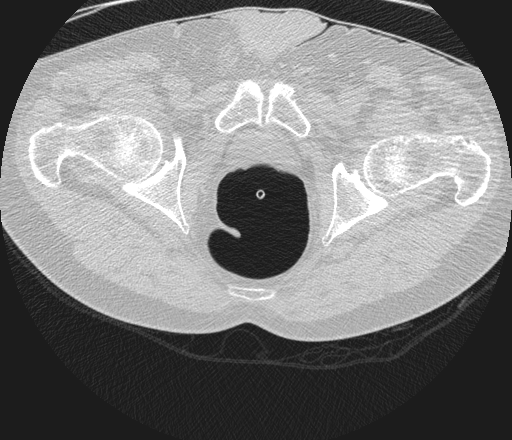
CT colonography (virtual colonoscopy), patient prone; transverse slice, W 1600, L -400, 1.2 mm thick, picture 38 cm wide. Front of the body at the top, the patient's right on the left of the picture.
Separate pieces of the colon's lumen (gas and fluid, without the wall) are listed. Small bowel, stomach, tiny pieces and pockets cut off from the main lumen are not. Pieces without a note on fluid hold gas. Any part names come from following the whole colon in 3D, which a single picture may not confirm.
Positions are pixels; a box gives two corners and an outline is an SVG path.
Level: about 16 cm below the iliac crests. The open lumen of the colon shows in one place.
1. Rectum, near the midline: x1=209 y1=167 x2=308 y2=278; 5.5 cm wide.
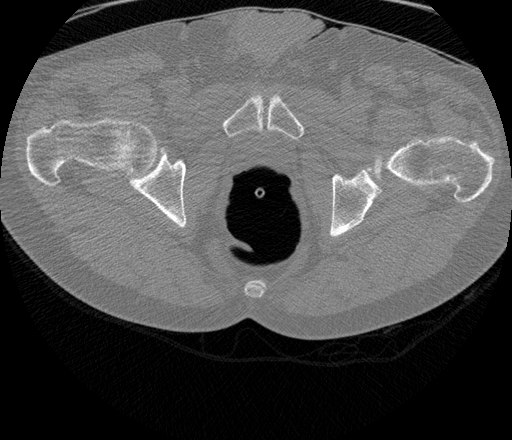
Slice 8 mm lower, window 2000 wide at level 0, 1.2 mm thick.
Colon lumen: one piece.
1. Rectum, near the midline: x1=226 y1=168 x2=299 y2=264; 4.8 cm wide.
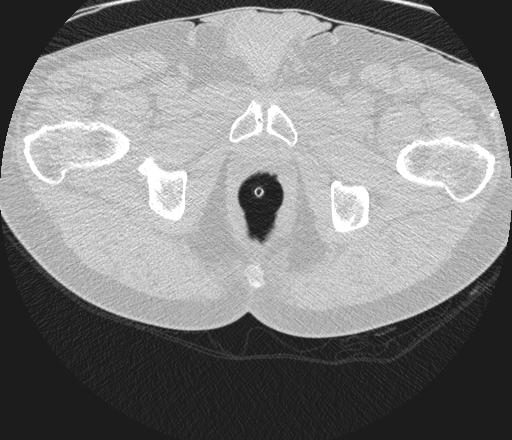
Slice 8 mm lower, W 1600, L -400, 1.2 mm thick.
The open lumen of the colon shows in one place.
1. Rectum, near the midline: outline M263 174L274 176V180L281 188L282 195L281 202L273 213L271 226L262 236L263 239L260 240L255 234L253 236L250 234L246 212L240 204L239 192L248 179Z; 3.0 cm wide.